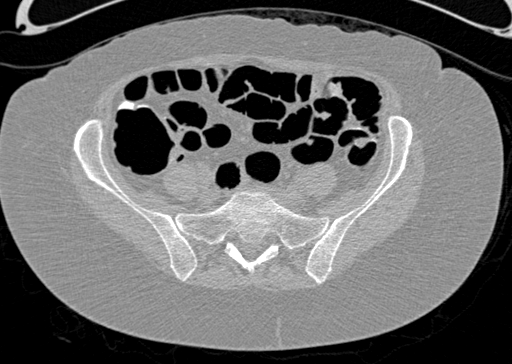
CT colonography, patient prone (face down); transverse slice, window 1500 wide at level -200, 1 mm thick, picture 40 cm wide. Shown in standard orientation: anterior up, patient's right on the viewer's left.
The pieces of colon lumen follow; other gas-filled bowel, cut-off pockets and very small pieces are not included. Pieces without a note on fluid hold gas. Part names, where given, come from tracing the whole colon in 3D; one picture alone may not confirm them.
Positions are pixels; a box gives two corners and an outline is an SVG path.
The slice lies about 4 cm below the top of the iliac crests. Colon lumen: 3 pieces.
1. Cecum, on the patient's right: x1=114 y1=102 x2=173 y2=173; 4.0 cm wide; under 5% fluid, tagged (790 HU), up to 7 mm deep, fluid at x1=120 y1=102 x2=133 y2=110.
2. Sigmoid-descending junction, on the patient's left: x1=339 y1=130 x2=366 y2=145; 0.8 cm wide.
3. Sigmoid-descending junction, on the patient's left: outline M372 142L375 144V147L373 153L367 161L362 164H356L350 161L348 155L354 146L359 149H362L368 143Z; 1.2 cm wide.